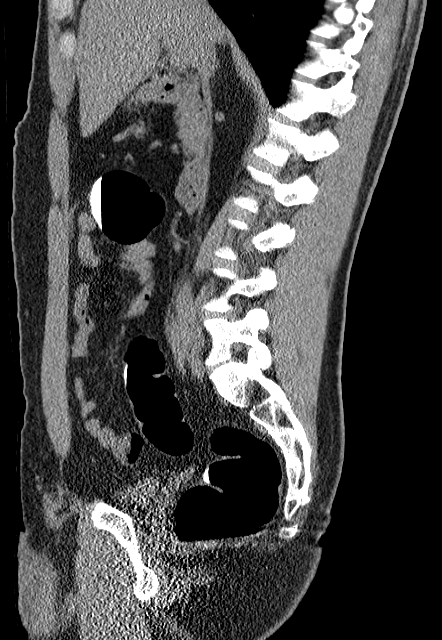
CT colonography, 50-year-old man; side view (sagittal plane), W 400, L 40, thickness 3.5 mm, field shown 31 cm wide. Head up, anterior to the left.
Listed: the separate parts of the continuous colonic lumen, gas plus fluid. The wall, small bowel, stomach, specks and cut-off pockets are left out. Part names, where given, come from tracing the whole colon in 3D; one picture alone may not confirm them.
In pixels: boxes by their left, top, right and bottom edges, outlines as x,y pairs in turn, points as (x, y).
Position: prone (lying on the front), as the fluid layers on the front side.
The plane lies 2 cm right of the midline. The open lumen of the colon shows in 3 places.
Transverse colon at (l=91, t=172, r=163, b=242): 3.4 cm wide, fluid fills about 10%, contrast-tagged, about 1220 HU, up to 9 mm deep, fluid at (l=91, t=178, r=103, b=225). Sigmoid colon at outline (139,339,152,340,162,356,162,370,153,371,149,377,159,380,165,376,172,384,170,396,176,400,181,414,176,422,185,424,191,438,190,445,183,452,171,453,155,444,143,430,147,421,139,419,135,410,128,390,127,358,133,343): 2.6 cm wide, gas-filled; some tagged residue lies along the wall. Rectum near the sigmoid colon at outline (222,429,242,432,270,448,280,476,275,486,275,508,248,533,191,539,181,536,176,510,182,497,200,487,227,497,225,489,210,479,210,468,212,464,237,461,244,456,216,451,213,437): 3.6 cm wide, gas, with bright residue at its wall.